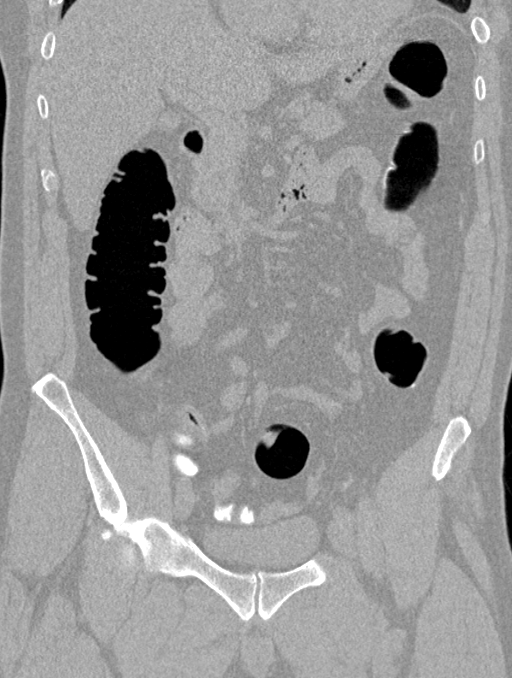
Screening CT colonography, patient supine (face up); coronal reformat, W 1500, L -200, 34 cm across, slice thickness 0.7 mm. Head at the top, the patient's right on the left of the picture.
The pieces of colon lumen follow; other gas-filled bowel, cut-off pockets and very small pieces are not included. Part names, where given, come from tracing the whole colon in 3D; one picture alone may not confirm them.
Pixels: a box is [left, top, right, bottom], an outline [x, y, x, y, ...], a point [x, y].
Colon lumen: 7 pieces.
| Part | Side | Place | Width | Content |
| --- | --- | --- | --- | --- |
| ascending colon | on the patient's right | [86, 149, 174, 370] | 3.8 cm | filled with gas |
| cecum | on the patient's right | [175, 456, 197, 475] | 1.0 cm | fluid-filled, almost no gas, tagged (880 HU) |
| sigmoid colon | near the midline | [256, 425, 308, 477] | 2.4 cm | filled with gas |
| sigmoid-descending junction | on the patient's left | [375, 331, 425, 386] | 2.6 cm | gas only |
| transverse colon | on the patient's left | [385, 124, 436, 209] | 2.8 cm | a trace of fluid |
| transverse colon near the left colic (splenic) flexure | on the patient's left | [386, 88, 405, 105] | 0.7 cm | gas-filled, no fluid |
| left colic (splenic) flexure | on the patient's left | [390, 42, 446, 97] | 3.1 cm | no fluid |